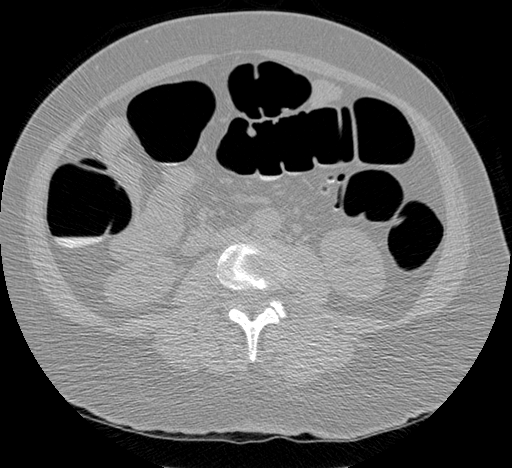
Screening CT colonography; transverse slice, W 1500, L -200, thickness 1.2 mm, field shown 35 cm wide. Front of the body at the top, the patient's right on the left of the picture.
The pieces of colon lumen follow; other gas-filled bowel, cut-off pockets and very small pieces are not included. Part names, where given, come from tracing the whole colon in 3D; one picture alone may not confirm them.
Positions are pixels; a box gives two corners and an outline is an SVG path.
The fluid lies against the back wall of the bowel, so the patient is supine.
The slice lies about 4 cm above the top of the iliac crests. Colon lumen: 8 pieces.
| Part | Side | Place | Width | Content |
| --- | --- | --- | --- | --- |
| colonic loop | on the patient's right | x1=47 y1=164 x2=130 y2=247 | 4.5 cm | about 10% fluid, tagged (300 HU), up to 9 mm deep, fluid at x1=54 y1=235 x2=101 y2=247 |
| colonic loop | on the patient's right | x1=81 y1=159 x2=105 y2=168 | 0.4 cm | filled with gas |
| colonic loop | on the patient's right | x1=127 y1=81 x2=214 y2=161 | 4.7 cm | gas-filled, no fluid |
| colonic loop | near the midline | x1=217 y1=107 x2=352 y2=180 | 3.2 cm | a little fluid, tagged bright, near 280 HU, up to 7 mm deep, fluid at x1=256 y1=171 x2=280 y2=180 |
| colonic loop | near the midline | x1=228 y1=62 x2=310 y2=118 | 2.8 cm | no fluid |
| colonic loop | on the patient's left | x1=344 y1=170 x2=402 y2=220 | 3.0 cm | gas only |
| colonic loop | on the patient's left | x1=354 y1=98 x2=413 y2=163 | 3.6 cm | gas-filled, no fluid |
| colonic loop | on the patient's left | x1=388 y1=202 x2=442 y2=269 | 3.0 cm | no fluid |
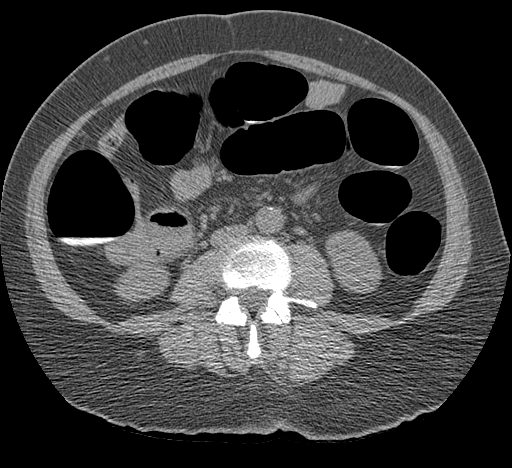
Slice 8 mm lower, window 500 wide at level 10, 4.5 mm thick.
The open lumen of the colon shows in 7 places.
| Part | Side | Place | Width | Content |
| --- | --- | --- | --- | --- |
| colonic loop | on the patient's right | x1=49 y1=152 x2=133 y2=244 | 5.3 cm | 5% of it is fluid, tagged bright, near 280 HU, up to 7 mm deep, fluid at x1=59 y1=235 x2=118 y2=244 |
| colonic loop | on the patient's right | outline M153 92L161 94L183 110L188 106L197 116L191 138L161 149L171 155L172 159L164 163L153 162L144 155L138 138L126 120L128 109Z | 3.4 cm | gas only |
| colonic loop | near the midline | x1=213 y1=63 x2=306 y2=123 | 3.3 cm | gas only |
| colonic loop | near the midline | x1=222 y1=111 x2=343 y2=173 | 3.5 cm | no fluid |
| colonic loop | on the patient's left | x1=340 y1=172 x2=409 y2=221 | 3.4 cm | gas-filled, no fluid |
| colonic loop | on the patient's left | x1=349 y1=99 x2=417 y2=164 | 4.0 cm | gas-filled, no fluid |
| colonic loop | on the patient's left | x1=387 y1=212 x2=439 y2=273 | 3.3 cm | no fluid |
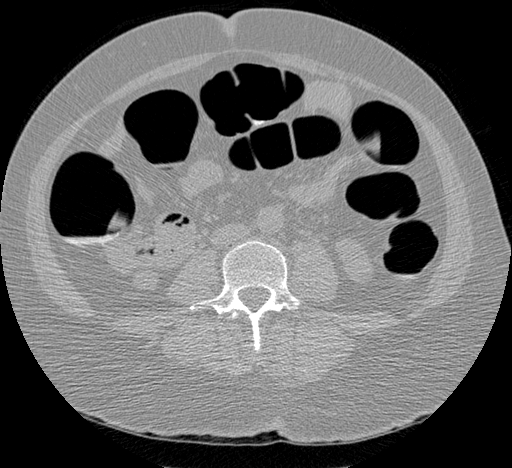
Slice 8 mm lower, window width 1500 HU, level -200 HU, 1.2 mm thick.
8 separate pieces of colon lumen.
| Part | Side | Place | Width | Content |
| --- | --- | --- | --- | --- |
| colonic loop | on the patient's right | x1=50 y1=152 x2=134 y2=244 | 4.6 cm | about 5% fluid, tagged (260 HU), up to 8 mm deep, fluid at x1=63 y1=234 x2=114 y2=244 |
| colonic loop | on the patient's right | x1=124 y1=90 x2=197 y2=162 | 4.3 cm | gas-filled, no fluid |
| colonic loop | across the midline | outline M240 64L277 69L284 89L286 72L296 75L303 90L272 118L256 119L245 112L243 116L250 123L248 129L226 135L216 129L215 121L204 109L201 89L225 71L237 87L240 80L234 69Z | 3.2 cm | no fluid |
| colonic loop | near the midline | x1=229 y1=123 x2=292 y2=169 | 2.6 cm | filled with gas |
| colonic loop | on the patient's left | x1=293 y1=116 x2=339 y2=158 | 2.6 cm | gas-filled, no fluid |
| colonic loop | on the patient's left | x1=346 y1=172 x2=418 y2=218 | 2.9 cm | filled with gas |
| colonic loop | on the patient's left | outline M376 101L400 110L411 121L417 135L418 147L409 161H379L382 145L379 130L361 139L355 135L352 127L354 113L363 105Z | 2.5 cm | gas only |
| colonic loop | on the patient's left | x1=384 y1=221 x2=437 y2=272 | 2.9 cm | no fluid |